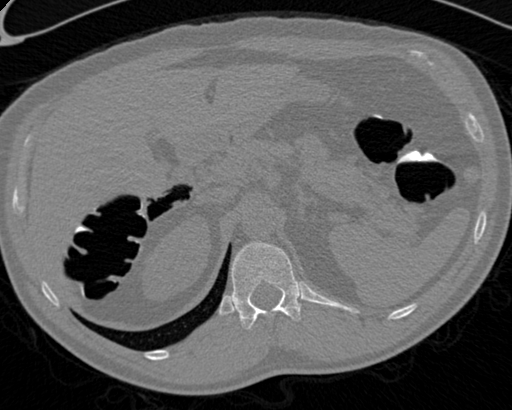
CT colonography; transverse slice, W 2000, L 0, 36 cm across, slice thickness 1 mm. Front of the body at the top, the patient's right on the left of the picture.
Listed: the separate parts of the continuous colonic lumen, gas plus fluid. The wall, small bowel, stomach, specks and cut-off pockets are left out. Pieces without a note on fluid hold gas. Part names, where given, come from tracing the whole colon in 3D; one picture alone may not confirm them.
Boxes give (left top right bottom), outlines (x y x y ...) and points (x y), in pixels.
Patient prone (lying on the front): fluid settles along the front wall.
The slice lies about 15 cm above the top of the iliac crests. The open lumen of the colon shows in 3 places.
1. Right colic (hepatic) flexure, on the patient's right: outline (127 196 139 201 134 212 145 221 144 234 126 236 128 242 138 244 134 257 123 259 130 263 128 270 123 275 110 273 97 279 97 283 117 284 101 297 90 298 86 296 85 283 66 272 69 249 87 255 88 250 74 241 78 233 94 232 83 224 85 219 89 215 100 217 99 208); 2.8 cm wide; gas-filled; some tagged residue lies along the wall.
2. Transverse colon, on the patient's left: (355 118 411 162); 2.8 cm wide.
3. Descending colon, on the patient's left: (396 151 454 202); 2.8 cm wide; fluid fills about 15%, tagged bright, near 1140 HU, up to 9 mm deep, fluid at (399 151 437 163).